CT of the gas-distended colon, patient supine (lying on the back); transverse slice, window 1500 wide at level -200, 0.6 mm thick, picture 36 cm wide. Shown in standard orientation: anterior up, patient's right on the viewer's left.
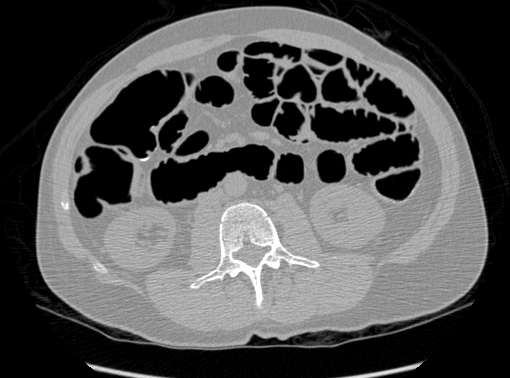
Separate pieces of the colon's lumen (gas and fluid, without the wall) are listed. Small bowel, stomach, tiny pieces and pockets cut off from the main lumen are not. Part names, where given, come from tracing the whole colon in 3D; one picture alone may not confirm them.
Positions are pixels; a box gives two corners and an outline is an SVG path.
Height: about 6 cm above the iliac crests. 3 separate pieces of colon lumen.
1. Ascending colon, on the patient's right: outline M90 147L112 150L121 160L131 164L132 172L127 193L129 200L110 203L97 196L95 199L101 206L100 212L87 217L79 211L74 199L79 179L94 170L86 152Z; 2.7 cm wide; gas-filled, no fluid.
2. Transverse colon, on the patient's right: outline M154 71L164 77L167 71L178 72L183 92L175 106L148 128L155 146L144 152L147 159L140 160L124 144L96 141L91 135L94 121L123 89Z; 3.2 cm wide; gas only.
3. Descending colon, on the patient's left: outline M417 169L419 171L418 178L407 195L403 198L396 199L387 196L378 190L376 185L378 180L391 175H398Z; 1.7 cm wide; gas-filled, no fluid.